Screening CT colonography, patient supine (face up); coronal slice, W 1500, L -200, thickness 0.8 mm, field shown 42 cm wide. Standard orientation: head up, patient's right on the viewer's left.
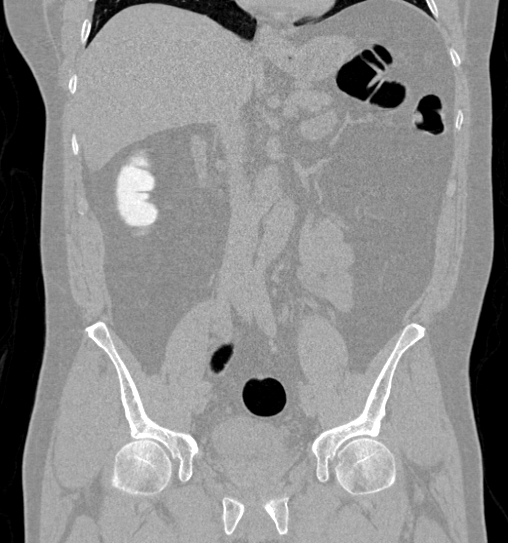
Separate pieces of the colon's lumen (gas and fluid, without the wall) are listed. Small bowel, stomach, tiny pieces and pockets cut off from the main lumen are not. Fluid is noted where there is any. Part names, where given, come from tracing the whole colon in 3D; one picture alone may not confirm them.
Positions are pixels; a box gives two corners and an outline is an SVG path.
Colon lumen: 8 pieces.
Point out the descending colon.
On the patient's left, outline M358 56L375 72L365 88L369 89L377 83L372 92L364 99L348 94L343 91L337 83L338 73L342 66Z, 2.5 cm wide; descending colon running into the splenic flexure, on the patient's left, x1=362 y1=50 x2=383 y2=68, 0.7 cm wide; on the patient's left, x1=370 y1=82 x2=404 y2=106, 1.9 cm wide; on the patient's left, x1=417 y1=95 x2=442 y2=133, 1.4 cm wide.
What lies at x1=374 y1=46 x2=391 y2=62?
Splenic flexure, 0.7 cm wide.
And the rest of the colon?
Ascending colon near the right colic (hepatic) flexure, on the patient's right, x1=115 y1=149 x2=158 y2=225, 2.8 cm wide, fluid-filled, almost no gas, contrast-tagged, about 450 HU.
Cecum-ascending junction, on the patient's right, x1=135 y1=228 x2=149 y2=235, 0.6 cm wide, filled with fluid, not tagged, about 60 HU.
Upper rectum or lowest sigmoid colon, near the midline, x1=243 y1=378 x2=285 y2=415, 2.9 cm wide.